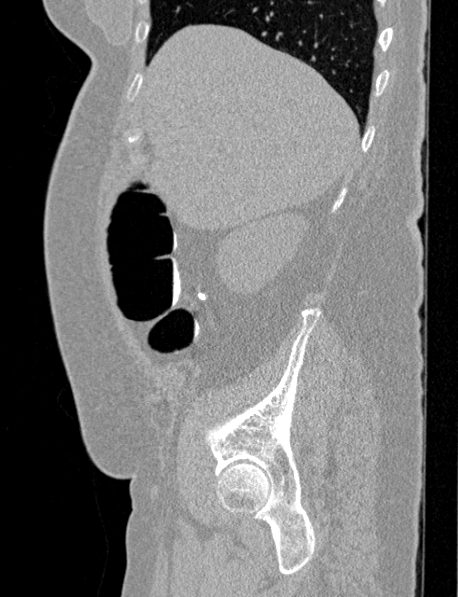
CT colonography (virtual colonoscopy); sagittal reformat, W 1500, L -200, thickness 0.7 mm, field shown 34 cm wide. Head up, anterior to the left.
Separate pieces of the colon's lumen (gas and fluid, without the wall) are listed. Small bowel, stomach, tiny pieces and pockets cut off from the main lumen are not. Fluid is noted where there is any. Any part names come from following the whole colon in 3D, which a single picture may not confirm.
Positions are pixels; a box gives two corners and an outline is an SVG path.
The fluid lies against the posterior wall of the bowel, so the patient is supine (face up).
The plane lies 9 cm right of the midline. The open lumen of the colon shows in 2 places.
1. Colonic loop: x1=108 y1=184 x2=180 y2=320; 4.3 cm wide; about 5% fluid, contrast-tagged, about 710 HU, up to 8 mm deep, fluid at x1=172 y1=235 x2=176 y2=250 and x1=170 y1=259 x2=180 y2=304.
2. Colonic loop: x1=149 y1=309 x2=198 y2=351; 2.6 cm wide; fluid fills about 5%, contrast-tagged, about 470 HU, up to 5 mm deep, fluid at x1=192 y1=321 x2=198 y2=340.